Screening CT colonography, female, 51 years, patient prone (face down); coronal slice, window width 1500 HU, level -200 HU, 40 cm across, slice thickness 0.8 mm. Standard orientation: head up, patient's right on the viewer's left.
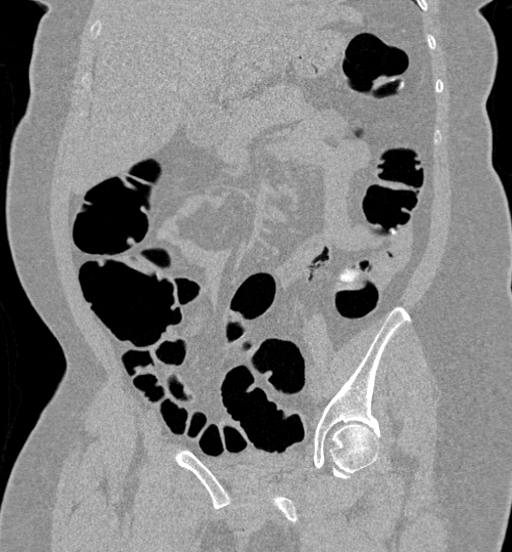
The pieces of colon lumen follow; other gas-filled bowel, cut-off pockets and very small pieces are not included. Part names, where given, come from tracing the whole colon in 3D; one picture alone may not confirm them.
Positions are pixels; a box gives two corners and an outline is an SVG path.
Colon lumen: 13 pieces.
| Part | Side | Place | Width | Content |
| --- | --- | --- | --- | --- |
| transverse colon near the right colic (hepatic) flexure | on the patient's right | x1=73 y1=177 x2=149 y2=254 | 3.9 cm | gas-filled, no fluid |
| cecum | on the patient's right | x1=79 y1=260 x2=180 y2=345 | 5.2 cm | gas only |
| right colic (hepatic) flexure | on the patient's right | x1=130 y1=160 x2=159 y2=181 | 1.4 cm | gas-filled, no fluid |
| cecum near the ascending colon | on the patient's right | x1=143 y1=250 x2=168 y2=265 | 1.1 cm | filled with gas |
| sigmoid colon | near the midline | outline M240 366L246 368L253 379L246 387V393L259 388L266 399L273 402L275 409L282 412L283 420L298 416L303 429L300 440L288 444L280 452L255 446L240 420L232 417L223 401V382L229 372Z | 3.0 cm | filled with gas |
| sigmoid colon | near the midline | x1=227 y1=324 x2=241 y2=340 | 1.0 cm | filled with gas |
| sigmoid colon | near the midline | x1=231 y1=273 x2=274 y2=319 | 2.7 cm | filled with gas |
| sigmoid colon | near the midline | x1=253 y1=339 x2=304 y2=392 | 2.6 cm | no fluid |
| junction of the sigmoid and descending colon | on the patient's left | x1=336 y1=283 x2=377 y2=318 | 2.0 cm | no fluid |
| splenic flexure | on the patient's left | x1=343 y1=34 x2=407 y2=90 | 3.3 cm | gas only |
| descending colon | on the patient's left | x1=363 y1=185 x2=416 y2=231 | 2.8 cm | gas only |
| descending colon near the splenic flexure | on the patient's left | x1=375 y1=82 x2=397 y2=95 | 0.7 cm | filled with gas |
| descending colon | on the patient's left | x1=378 y1=150 x2=422 y2=186 | 2.3 cm | gas-filled, no fluid |